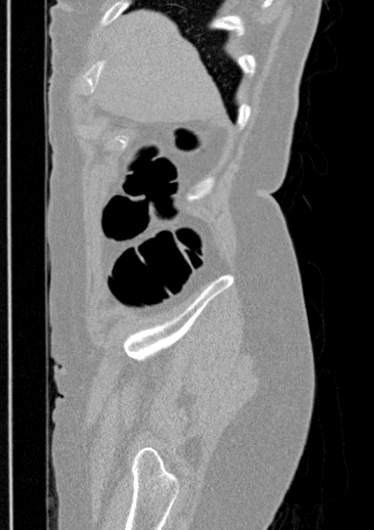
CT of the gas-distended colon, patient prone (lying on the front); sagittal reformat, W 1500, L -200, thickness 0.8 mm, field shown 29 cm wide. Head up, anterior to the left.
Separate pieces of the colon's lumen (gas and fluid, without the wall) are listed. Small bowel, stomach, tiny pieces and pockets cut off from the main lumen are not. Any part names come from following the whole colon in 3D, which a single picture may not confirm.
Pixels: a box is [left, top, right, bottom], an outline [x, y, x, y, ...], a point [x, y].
The plane lies 12 cm right of the midline. The open lumen of the colon shows in 4 places.
1. Transverse colon: outline [149, 147, 156, 150, 150, 159, 152, 162, 163, 158, 175, 169, 176, 176, 168, 182, 176, 183, 175, 191, 169, 195, 176, 212, 163, 217, 150, 200, 147, 204, 148, 221, 143, 230, 124, 239, 107, 236, 102, 219, 104, 209, 112, 198, 120, 195, 139, 202, 146, 197, 144, 193, 133, 195, 126, 192, 123, 184, 134, 172, 130, 166, 140, 156, 141, 149]; 3.1 cm wide; gas only.
2. Ascending colon near the cecum: outline [161, 231, 171, 233, 176, 248, 191, 271, 178, 292, 174, 294, 164, 285, 168, 296, 159, 302, 142, 302, 139, 306, 123, 303, 111, 291, 108, 282, 109, 277, 113, 277, 115, 263, 124, 252, 133, 248, 138, 259, 146, 265, 138, 248]; 3.4 cm wide; filled with gas.
3. Ascending colon near the right colic (hepatic) flexure: [176, 129, 196, 149]; 1.4 cm wide; filled with gas.
4. Ascending colon: outline [182, 228, 192, 230, 200, 240, 199, 249, 201, 254, 199, 254, 196, 251, 194, 252, 201, 261, 201, 263, 197, 267, 193, 265, 185, 250, 191, 250, 177, 236, 176, 232]; 1.2 cm wide; gas-filled, no fluid.